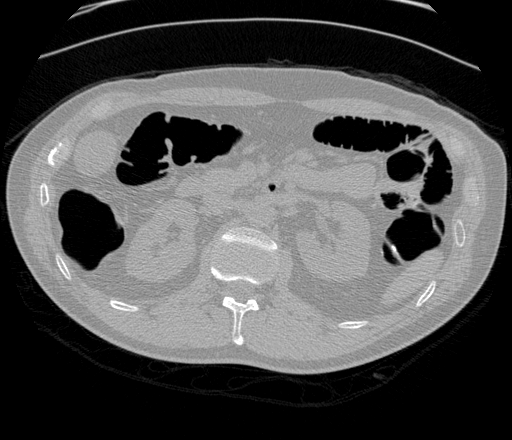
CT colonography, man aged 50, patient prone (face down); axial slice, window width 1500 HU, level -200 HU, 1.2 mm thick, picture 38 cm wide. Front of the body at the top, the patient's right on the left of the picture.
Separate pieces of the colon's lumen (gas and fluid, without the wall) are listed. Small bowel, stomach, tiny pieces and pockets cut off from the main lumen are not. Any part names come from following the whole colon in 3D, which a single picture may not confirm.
Pixels: a box is [left, top, right, bottom], an outline [x, y, x, y, ...], a point [x, y].
The slice lies about 11 cm above the iliac crests. 4 separate pieces of colon lumen.
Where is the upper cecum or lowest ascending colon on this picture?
On the patient's right, [59, 190, 123, 269], 4.0 cm wide, no fluid.
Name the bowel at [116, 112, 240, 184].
Transverse colon, 2.6 cm wide, gas only.
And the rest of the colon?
Descending colon, on the patient's left, [383, 245, 394, 263], 0.5 cm wide, no fluid.
Descending colon, on the patient's left, outline [406, 210, 429, 214, 432, 229, 439, 238, 436, 245, 425, 249, 408, 260, 402, 257, 396, 245, 387, 235, 387, 231, 393, 222, 402, 218, 403, 212], 2.9 cm wide, no fluid.